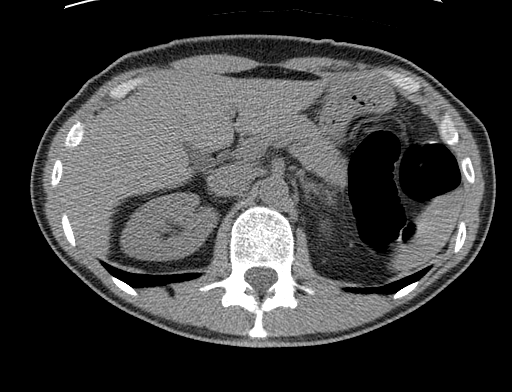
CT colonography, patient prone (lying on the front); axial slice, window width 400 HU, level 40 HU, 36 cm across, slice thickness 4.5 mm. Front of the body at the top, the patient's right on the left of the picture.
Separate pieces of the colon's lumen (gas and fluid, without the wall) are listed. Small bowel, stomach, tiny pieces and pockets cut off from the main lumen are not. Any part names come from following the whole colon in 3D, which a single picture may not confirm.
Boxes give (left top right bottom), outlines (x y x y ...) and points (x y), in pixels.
The slice lies about 11 cm above the top of the iliac crests. 2 separate pieces of colon lumen.
Descending colon, on the patient's left, at (349 132 403 240): 2.9 cm wide, gas only. Transverse colon near the left colic (splenic) flexure, on the patient's left, at (401 145 459 198): 2.4 cm wide, gas-filled, no fluid.